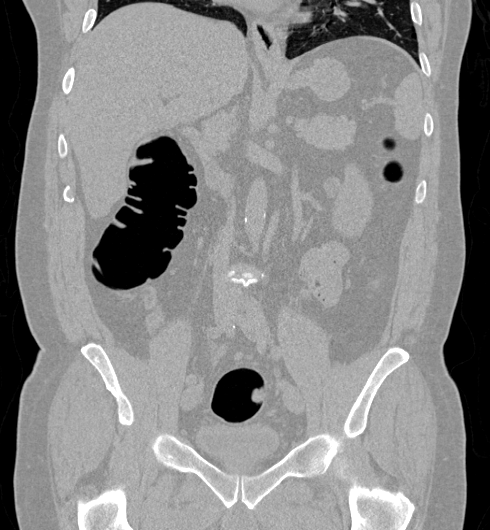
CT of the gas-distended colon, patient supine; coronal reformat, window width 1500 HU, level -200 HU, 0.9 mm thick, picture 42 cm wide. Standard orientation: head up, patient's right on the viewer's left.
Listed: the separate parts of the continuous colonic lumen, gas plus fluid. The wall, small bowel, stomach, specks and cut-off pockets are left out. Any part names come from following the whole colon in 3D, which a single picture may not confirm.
Boxes give (left top right bottom), outlines (x y x y ...) and points (x y), in pixels.
The open lumen of the colon shows in 4 places.
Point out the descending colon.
On the patient's left, (384 163 401 180), 1.3 cm wide, gas only.
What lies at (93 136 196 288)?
Ascending colon near the cecum, 4.8 cm wide, gas-filled, no fluid.
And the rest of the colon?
Cecum, on the patient's right, (116 292 155 298), 0.5 cm wide, both gas and fluid.
Upper rectum or lowest sigmoid colon, near the midline, (212 368 262 422), 3.2 cm wide, no fluid.